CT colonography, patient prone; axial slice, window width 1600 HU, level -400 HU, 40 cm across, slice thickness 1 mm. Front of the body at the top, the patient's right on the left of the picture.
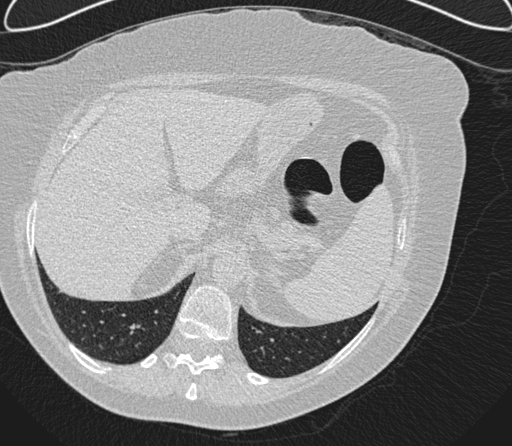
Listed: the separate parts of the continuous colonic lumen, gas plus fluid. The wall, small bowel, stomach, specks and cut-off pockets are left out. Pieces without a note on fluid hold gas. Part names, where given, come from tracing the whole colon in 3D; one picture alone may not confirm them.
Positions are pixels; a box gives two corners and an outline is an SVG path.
The slice lies about 15 cm above the iliac crests. The open lumen of the colon shows in 3 places.
1. Loop of colon, on the patient's left: x1=285 y1=159 x2=331 y2=197; 2.4 cm wide.
2. Loop of colon, on the patient's left: x1=292 y1=205 x2=315 y2=222; 1.0 cm wide.
3. Loop of colon, on the patient's left: x1=340 y1=141 x2=383 y2=201; 3.3 cm wide.